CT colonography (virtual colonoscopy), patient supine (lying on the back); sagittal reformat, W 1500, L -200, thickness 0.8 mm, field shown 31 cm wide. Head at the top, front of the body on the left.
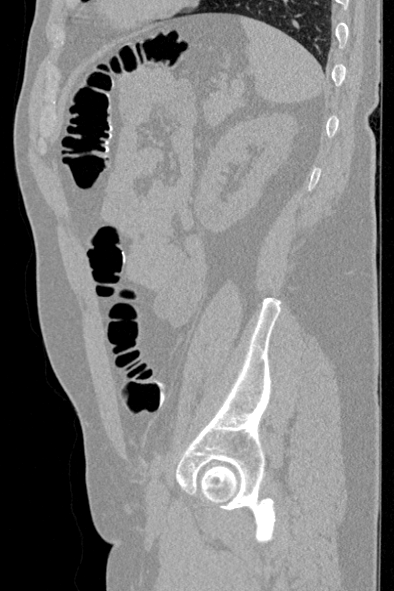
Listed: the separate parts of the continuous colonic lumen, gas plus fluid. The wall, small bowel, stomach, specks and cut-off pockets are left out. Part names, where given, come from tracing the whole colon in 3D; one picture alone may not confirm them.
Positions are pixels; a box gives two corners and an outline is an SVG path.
The plane lies 7 cm left of the midline. The open lumen of the colon shows in 12 places.
1. Transverse colon: x1=62 y1=87 x2=108 y2=153; 2.4 cm wide; gas-filled; some tagged residue lies along the wall.
2. Transverse colon: outline M87 155L102 159L104 166L90 186L82 187L77 184L70 166L63 161V158L74 159Z; 2.0 cm wide; gas-filled, no fluid.
3. Transverse colon near the splenic flexure: x1=87 y1=72 x2=110 y2=89; 1.1 cm wide; gas-filled, no fluid.
4. Sigmoid colon: x1=87 y1=226 x2=121 y2=282; 2.4 cm wide; no fluid.
5. Sigmoid colon: x1=96 y1=286 x2=113 y2=295; 0.7 cm wide; filled with gas.
6. Sigmoid-descending junction: x1=108 y1=303 x2=137 y2=352; 1.9 cm wide; no fluid.
7. Splenic flexure running into the transverse colon: x1=110 y1=57 x2=120 y2=72; 0.7 cm wide; filled with gas.
8. Sigmoid-descending junction: x1=116 y1=350 x2=138 y2=366; 0.9 cm wide; no fluid.
9. Splenic flexure: x1=120 y1=46 x2=135 y2=71; 0.9 cm wide; gas-filled, no fluid.
10. Sigmoid colon near the descending colon: x1=127 y1=382 x2=164 y2=412; 2.0 cm wide; fluid fills about 15%, tagged (370 HU), up to 7 mm deep, fluid at x1=156 y1=383 x2=164 y2=404.
11. Sigmoid-descending junction: x1=128 y1=364 x2=145 y2=377; 0.4 cm wide; filled with gas.
12. Splenic flexure: outline M174 31L177 35L175 42L178 44L181 42L186 43V47L178 53L173 63L170 65L169 58H161L157 60L152 56L149 59L147 58L143 44L147 40L150 41L160 34L166 37L168 34Z; 1.7 cm wide; filled with gas.